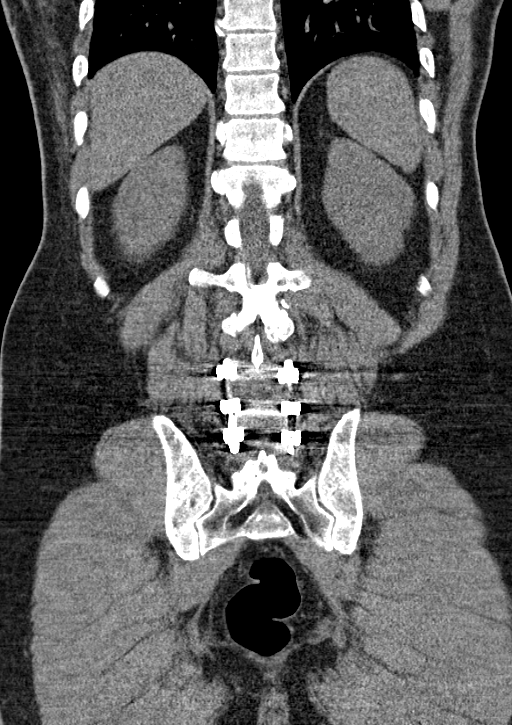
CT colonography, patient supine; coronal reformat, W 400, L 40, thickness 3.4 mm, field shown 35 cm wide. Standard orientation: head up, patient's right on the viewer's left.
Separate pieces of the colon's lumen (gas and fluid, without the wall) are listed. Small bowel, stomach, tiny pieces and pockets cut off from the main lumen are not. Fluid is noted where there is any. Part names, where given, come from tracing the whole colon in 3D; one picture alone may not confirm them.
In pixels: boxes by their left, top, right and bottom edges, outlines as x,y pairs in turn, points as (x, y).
One piece of colon lumen.
1. Rectum, near the midline: (l=228, t=561, r=298, b=652); 2.7 cm wide.